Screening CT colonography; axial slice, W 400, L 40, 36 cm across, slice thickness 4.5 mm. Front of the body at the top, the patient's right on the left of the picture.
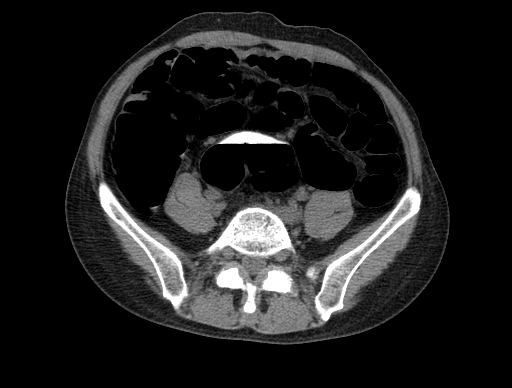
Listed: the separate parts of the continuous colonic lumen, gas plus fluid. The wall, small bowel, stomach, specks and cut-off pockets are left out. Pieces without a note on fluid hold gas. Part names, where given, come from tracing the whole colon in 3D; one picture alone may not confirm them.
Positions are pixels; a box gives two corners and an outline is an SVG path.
Position: prone (lying on the front), as the fluid layers on the front side.
Height: about 2 cm below the iliac crests. Colon lumen: 3 pieces.
1. Colon, on the patient's right: outline M156 86H163L192 104L197 118L191 130L174 108L166 107L170 122L183 135L185 146L182 151H174L176 166L162 197L149 204L126 195L113 154L116 136L128 134L118 129L119 118L141 115L126 105L150 101L159 94Z; 4.1 cm wide.
2. Colon, near the midline: outline M240 132L258 133L282 141L289 147L290 153L280 161L255 168L244 157L241 160L242 176L235 184L225 187L212 183L202 169L204 156L218 146L220 141Z; 2.8 cm wide; fluid fills about 20%, contrast-tagged, about 310 HU, up to 9 mm deep, fluid at x1=219 y1=132 x2=284 y2=144.
3. Colon, near the midline: x1=270 y1=174 x2=288 y2=187; 0.8 cm wide.
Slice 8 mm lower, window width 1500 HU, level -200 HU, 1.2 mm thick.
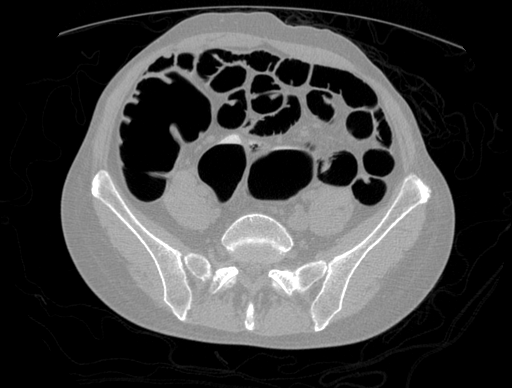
The open lumen of the colon shows in 3 places.
1. Colon, on the patient's right: outline M171 73L207 99L210 121L193 140H186L175 122L169 124L168 131L179 147L176 157L167 171L145 172L165 182L158 197L143 200L131 191L126 180L120 128L122 123L128 125L132 120L124 110L127 104L139 102L138 84L156 78L169 85L174 81L167 75Z; 3.5 cm wide.
2. Colon, near the midline: x1=198 y1=135 x2=245 y2=200; 3.0 cm wide; fluid fills about 10%, contrast-tagged, about 300 HU, up to 8 mm deep, fluid at x1=218 y1=135 x2=242 y2=146.
3. Colon, near the midline: x1=248 y1=150 x2=311 y2=198; 3.2 cm wide.
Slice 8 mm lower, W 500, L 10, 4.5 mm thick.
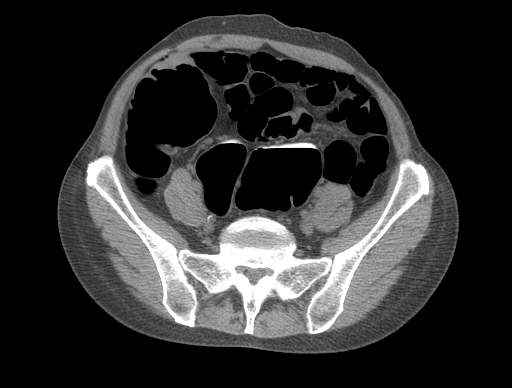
3 separate pieces of colon lumen.
1. Colon, on the patient's right: outline M182 66L194 68L204 81L215 105L214 118L205 133L185 145L171 139L142 138L167 157L162 174H142L131 167L128 155V135L133 133L130 114L134 111L137 89L145 79L155 83L160 80L154 70L178 73Z; 4.6 cm wide.
2. Colon, near the midline: outline M228 144L241 145L245 154L234 178L227 207L223 212H218L207 203L205 184L199 176L197 165L203 155L220 145Z; 2.7 cm wide.
3. Colon, near the midline: x1=236 y1=143 x2=319 y2=209; 3.5 cm wide; about 5% fluid, contrast-tagged, about 310 HU, up to 5 mm deep, fluid at x1=277 y1=143 x2=315 y2=149.